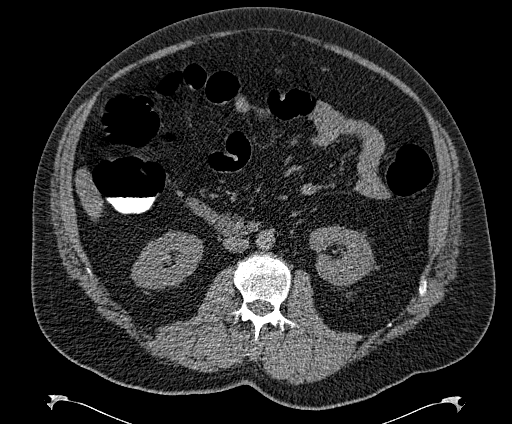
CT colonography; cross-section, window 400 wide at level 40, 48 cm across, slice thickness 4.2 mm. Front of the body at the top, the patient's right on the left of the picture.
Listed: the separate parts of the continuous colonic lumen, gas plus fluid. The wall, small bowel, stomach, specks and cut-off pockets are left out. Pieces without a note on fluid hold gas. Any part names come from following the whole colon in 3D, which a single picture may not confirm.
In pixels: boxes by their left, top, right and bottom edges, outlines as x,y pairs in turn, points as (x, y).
Patient supine (lying on the back): fluid settles along the posterior wall.
Height: about 7 cm above the iliac crests. The open lumen of the colon shows in 4 places.
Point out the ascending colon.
On the patient's right, (l=94, t=160, r=153, b=212), 3.9 cm wide, about 30% fluid, tagged (560 HU), up to 16 mm deep, fluid at (l=107, t=196, r=153, b=212); on the patient's right, outline (149,164,153,166,158,166,163,173,163,185,161,190,157,189,146,168,146,165), 1.2 cm wide.
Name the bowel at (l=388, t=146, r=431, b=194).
Descending colon, 3.0 cm wide.
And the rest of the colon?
Transverse colon running into the right colic (hepatic) flexure, on the patient's right, (l=105, t=97, r=158, b=138), 3.0 cm wide.